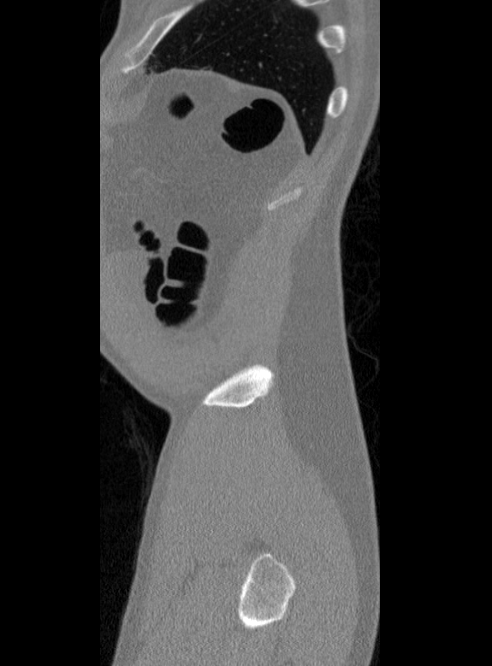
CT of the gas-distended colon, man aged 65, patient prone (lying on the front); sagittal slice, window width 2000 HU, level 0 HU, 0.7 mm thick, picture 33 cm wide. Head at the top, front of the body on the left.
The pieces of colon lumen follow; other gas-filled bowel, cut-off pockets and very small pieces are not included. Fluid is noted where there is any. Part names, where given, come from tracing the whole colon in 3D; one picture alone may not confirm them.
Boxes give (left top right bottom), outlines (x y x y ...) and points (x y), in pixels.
The plane lies 14 cm left of the midline. Colon lumen: 4 pieces.
1. Descending colon: outline (175 248 199 254 204 262 202 278 193 290 194 298 187 302 194 309 180 321 167 323 164 318 161 319 157 315 157 307 161 303 170 305 176 301 162 295 162 290 165 287 183 289 186 286 185 281 168 276 169 258); 1.9 cm wide.
2. Left colic (splenic) flexure: (173 98 192 116); 0.9 cm wide.
3. Descending colon: (178 223 206 248); 1.3 cm wide.
4. Descending colon: (223 99 283 151); 2.6 cm wide.